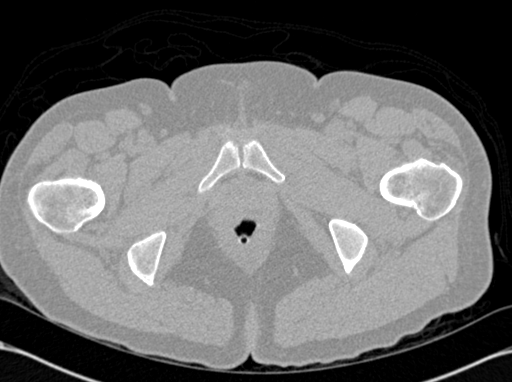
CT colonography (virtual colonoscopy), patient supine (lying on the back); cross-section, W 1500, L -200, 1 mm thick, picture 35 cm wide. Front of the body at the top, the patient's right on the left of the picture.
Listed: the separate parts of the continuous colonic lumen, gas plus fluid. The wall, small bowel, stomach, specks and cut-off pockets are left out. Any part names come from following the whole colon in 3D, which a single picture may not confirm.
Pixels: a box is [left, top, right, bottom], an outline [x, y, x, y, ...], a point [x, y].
Height: about 18 cm below the iliac crests. Colon lumen: one piece.
1. Rectum, near the midline: [236, 222, 254, 234]; 0.8 cm wide; no fluid.